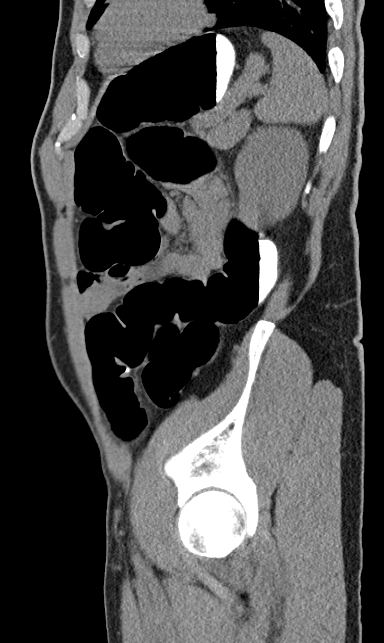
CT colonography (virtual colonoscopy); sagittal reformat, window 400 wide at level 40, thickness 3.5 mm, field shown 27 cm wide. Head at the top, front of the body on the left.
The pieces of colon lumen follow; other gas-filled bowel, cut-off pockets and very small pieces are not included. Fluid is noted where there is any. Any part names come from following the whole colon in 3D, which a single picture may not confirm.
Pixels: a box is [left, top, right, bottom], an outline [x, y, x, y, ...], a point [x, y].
Patient supine: fluid settles along the posterior wall.
The plane lies 8 cm left of the midline. Colon lumen: 4 pieces.
Transverse colon at [76, 127, 164, 269]: 3.8 cm wide. Descending colon near the sigmoid colon at outline [234, 225, 252, 233, 256, 240, 268, 240, 274, 245, 276, 278, 272, 287, 260, 303, 256, 302, 234, 321, 203, 314, 184, 319, 177, 310, 154, 321, 141, 359, 134, 364, 113, 354, 112, 364, 123, 369, 116, 378, 130, 380, 136, 408, 145, 419, 132, 433, 121, 433, 103, 405, 95, 383, 95, 365, 87, 343, 88, 323, 95, 316, 111, 314, 126, 330, 128, 324, 118, 310, 125, 305, 130, 292, 141, 286, 154, 283, 162, 287, 179, 280, 200, 283, 206, 289, 215, 275, 228, 279, 225, 265, 230, 258, 226, 241]: 3.4 cm wide, 10% of it is fluid, contrast-tagged, about 600 HU, up to 14 mm deep, fluid at [257, 240, 276, 302]. Left colic (splenic) flexure running into the transverse colon at outline [214, 34, 214, 52, 227, 53, 233, 59, 219, 100, 207, 107, 198, 103, 196, 111, 177, 120, 140, 120, 124, 129, 114, 129, 100, 120, 98, 109, 112, 82, 148, 66, 141, 64, 161, 53]: 4.4 cm wide, fluid fills about 10%, contrast-tagged, about 440 HU, up to 14 mm deep, fluid at [214, 53, 233, 101]. Descending colon at [130, 129, 210, 180]: 3.3 cm wide.